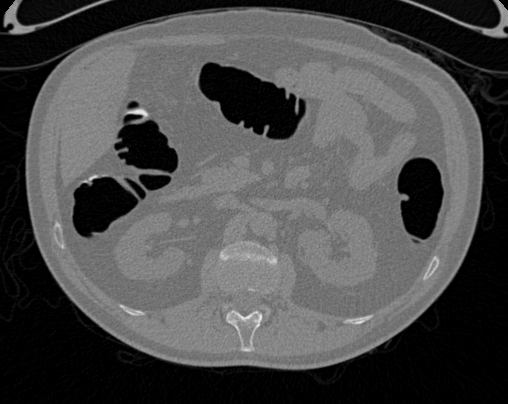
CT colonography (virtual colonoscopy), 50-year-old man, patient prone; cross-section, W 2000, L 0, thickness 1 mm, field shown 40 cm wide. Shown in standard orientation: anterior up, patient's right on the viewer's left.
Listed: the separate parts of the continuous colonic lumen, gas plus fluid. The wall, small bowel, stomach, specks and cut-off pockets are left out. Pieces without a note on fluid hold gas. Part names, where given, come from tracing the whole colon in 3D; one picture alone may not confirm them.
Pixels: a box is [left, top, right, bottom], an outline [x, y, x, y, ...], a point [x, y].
Height: about 13 cm above the top of the iliac crests. The open lumen of the colon shows in 6 places.
1. Hepatic flexure running into the ascending colon, on the patient's right: outline [94, 175, 104, 175, 113, 179, 137, 202, 127, 212, 113, 219, 102, 231, 92, 230, 90, 235, 85, 236, 78, 232, 74, 224, 74, 193, 84, 181]; 3.7 cm wide; under 5% fluid, tagged (480 HU), fluid at [87, 175, 100, 181].
2. Transverse colon running into the hepatic flexure, on the patient's right: [115, 121, 176, 171]; 3.0 cm wide.
3. Hepatic flexure, on the patient's right: [127, 179, 144, 198]; 0.5 cm wide.
4. Hepatic flexure, on the patient's right: [140, 175, 170, 189]; 1.1 cm wide.
5. Transverse colon, across the midline: outline [208, 63, 247, 72, 261, 82, 283, 88, 287, 100, 290, 94, 295, 98, 293, 111, 296, 116, 299, 100, 302, 100, 304, 111, 293, 132, 284, 138, 274, 138, 267, 135, 270, 128, 267, 123, 262, 132, 257, 133, 252, 126, 245, 127, 243, 119, 237, 123, 229, 120, 220, 102, 206, 96, 201, 89, 200, 75]; 3.5 cm wide.
6. Descending colon, on the patient's left: [398, 158, 442, 238]; 3.1 cm wide.
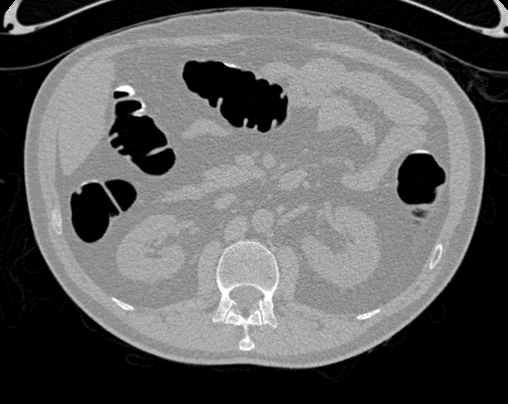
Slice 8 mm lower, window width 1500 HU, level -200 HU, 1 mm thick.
The open lumen of the colon shows in 5 places.
1. Ascending colon near the hepatic flexure, on the patient's right: [71, 183, 118, 241]; 2.9 cm wide.
2. Hepatic flexure, on the patient's right: outline [114, 180, 127, 182, 134, 189, 135, 197, 129, 206, 124, 210, 121, 208, 112, 192, 106, 185, 106, 182]; 1.6 cm wide.
3. Transverse colon running into the hepatic flexure, on the patient's right: outline [124, 101, 138, 102, 140, 107, 128, 113, 134, 117, 150, 118, 165, 138, 165, 144, 150, 149, 144, 155, 151, 156, 171, 149, 173, 163, 162, 173, 144, 171, 132, 160, 129, 153, 119, 152, 124, 148, 122, 144, 115, 147, 112, 145, 111, 141, 119, 135, 117, 131, 110, 133, 118, 116, 116, 105]; 2.9 cm wide; gas-filled; some tagged residue lies along the wall.
4. Transverse colon, near the midline: outline [191, 61, 220, 62, 228, 68, 252, 73, 255, 80, 262, 79, 270, 86, 279, 86, 279, 97, 283, 99, 285, 96, 287, 101, 285, 116, 281, 122, 273, 118, 265, 131, 259, 130, 256, 123, 247, 126, 246, 116, 241, 126, 233, 125, 221, 112, 222, 96, 213, 106, 208, 98, 188, 87, 183, 73, 186, 63]; 3.1 cm wide; gas, with bright residue at its wall.
5. Descending colon, on the patient's left: [398, 154, 444, 203]; 3.1 cm wide; gas, with bright residue at its wall.
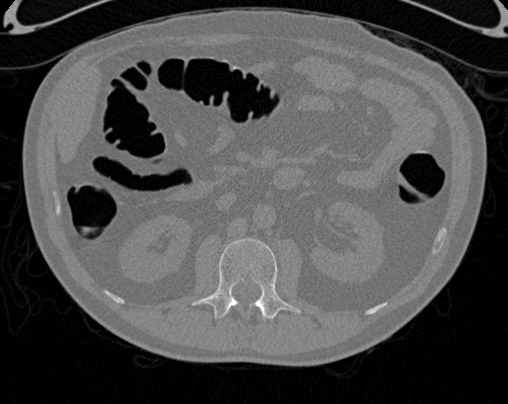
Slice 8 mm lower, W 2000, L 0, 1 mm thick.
7 separate pieces of colon lumen.
1. Ascending colon near the hepatic flexure, on the patient's right: [68, 186, 115, 226]; 2.8 cm wide.
2. Transverse colon near the hepatic flexure, on the patient's right: outline [113, 80, 119, 81, 146, 109, 146, 121, 155, 126, 149, 135, 159, 133, 162, 136, 164, 147, 161, 152, 147, 157, 139, 156, 125, 148, 117, 147, 121, 142, 119, 138, 113, 142, 107, 140, 106, 136, 113, 128, 109, 126, 104, 130, 104, 118, 108, 97, 117, 86, 112, 84]; 2.9 cm wide.
3. Transverse colon, on the patient's right: outline [131, 68, 134, 68, 145, 79, 146, 84, 144, 88, 137, 88, 129, 80, 121, 75]; 1.0 cm wide.
4. Transverse colon, on the patient's right: [138, 62, 150, 74]; 0.6 cm wide.
5. Transverse colon, near the midline: outline [193, 57, 225, 63, 230, 72, 238, 70, 244, 80, 247, 74, 252, 75, 257, 79, 255, 90, 259, 92, 261, 86, 268, 88, 269, 98, 273, 100, 276, 96, 276, 103, 267, 113, 253, 117, 251, 109, 246, 119, 237, 121, 231, 116, 228, 90, 222, 93, 219, 104, 214, 104, 213, 94, 205, 104, 202, 99, 193, 99, 183, 86, 178, 89, 167, 87, 159, 80, 158, 71, 165, 61, 182, 60, 183, 75]; 2.9 cm wide; gas, with bright residue at its wall.
6. Descending colon, on the patient's left: [400, 154, 443, 196]; 2.6 cm wide.
7. Descending colon, on the patient's left: [400, 186, 417, 201]; 0.6 cm wide.